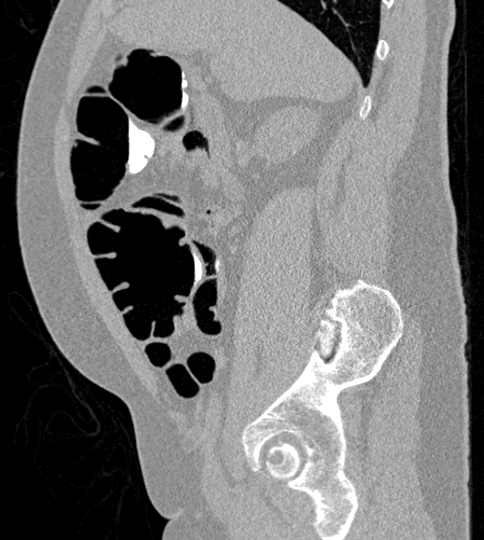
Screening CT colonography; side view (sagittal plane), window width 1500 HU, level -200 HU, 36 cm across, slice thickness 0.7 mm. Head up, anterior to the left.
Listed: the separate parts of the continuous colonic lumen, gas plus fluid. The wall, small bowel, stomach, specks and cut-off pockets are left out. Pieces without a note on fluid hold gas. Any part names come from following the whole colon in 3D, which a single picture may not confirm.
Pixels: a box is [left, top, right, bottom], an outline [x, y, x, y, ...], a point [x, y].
The fluid lies against the back wall of the bowel, so the patient is supine (lying on the back).
The plane lies 5 cm right of the midline. 5 separate pieces of colon lumen.
Colon at outline [83, 97, 111, 99, 153, 141, 152, 153, 144, 165, 125, 162, 123, 175, 111, 193, 91, 201, 76, 195, 71, 168, 72, 150, 78, 146, 76, 140, 101, 145, 99, 140, 78, 130, 77, 114]: 3.6 cm wide, fluid fills about 15%, tagged bright, near 1030 HU, up to 21 mm deep, fluid at [126, 121, 153, 165]. Colon at outline [119, 209, 144, 216, 151, 214, 165, 230, 177, 227, 184, 234, 178, 238, 178, 246, 187, 245, 200, 262, 201, 276, 196, 284, 187, 295, 176, 293, 172, 297, 184, 304, 179, 307, 181, 313, 172, 316, 173, 329, 167, 335, 154, 335, 155, 319, 150, 322, 145, 339, 133, 335, 123, 315, 134, 306, 120, 309, 113, 298, 114, 293, 129, 288, 130, 283, 123, 280, 109, 289, 95, 261, 114, 259, 117, 253, 93, 253, 89, 246, 88, 231, 96, 222, 113, 232, 120, 231, 120, 225, 103, 218]: 4.7 cm wide, under 5% fluid, tagged bright, near 910 HU, up to 7 mm deep, fluid at [192, 254, 201, 281]. Colon at [109, 50, 187, 122]: 4.5 cm wide, fluid fills about 5%, tagged (780 HU), up to 6 mm deep, fluid at [180, 71, 187, 107]. Colon at outline [147, 197, 161, 199, 164, 202, 179, 208, 182, 211, 182, 213, 181, 215, 177, 215, 176, 213, 164, 211, 153, 207, 139, 205, 133, 206, 141, 199]: 0.8 cm wide. Colon at [167, 117, 182, 129]: 0.5 cm wide.